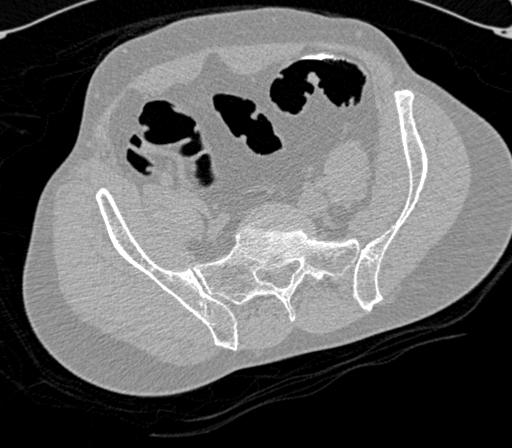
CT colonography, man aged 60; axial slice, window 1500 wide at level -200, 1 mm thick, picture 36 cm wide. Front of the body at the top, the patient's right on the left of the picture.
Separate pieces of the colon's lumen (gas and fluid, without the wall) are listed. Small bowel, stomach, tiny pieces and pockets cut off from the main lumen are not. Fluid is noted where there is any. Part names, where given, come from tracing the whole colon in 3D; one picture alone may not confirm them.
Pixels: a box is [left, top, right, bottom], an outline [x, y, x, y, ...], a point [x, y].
Position: prone (lying on the front), as the fluid layers on the anterior side.
The slice lies about 7 cm below the iliac crests. Colon lumen: 4 pieces.
1. Colon, on the patient's right: outline [155, 101, 167, 102, 174, 112, 189, 117, 194, 122, 192, 130, 198, 134, 199, 150, 188, 155, 183, 153, 183, 146, 193, 140, 191, 136, 166, 143, 155, 143, 146, 138, 145, 133, 150, 127, 141, 123, 139, 118, 145, 105]; 2.4 cm wide.
2. Colon: [197, 155, 211, 184]; 0.8 cm wide.
3. Colon, near the midline: outline [220, 94, 240, 98, 243, 101, 248, 100, 254, 104, 254, 109, 249, 117, 255, 121, 260, 114, 265, 117, 270, 123, 273, 135, 279, 140, 280, 147, 268, 153, 256, 152, 247, 143, 247, 136, 244, 133, 236, 136, 215, 107, 213, 98]; 2.0 cm wide.
4. Colon, on the patient's left: outline [318, 54, 338, 57, 356, 67, 364, 77, 359, 99, 355, 101, 355, 96, 351, 95, 347, 105, 345, 101, 337, 105, 319, 86, 321, 79, 316, 72, 310, 70, 304, 79, 313, 89, 311, 93, 306, 90, 303, 92, 305, 101, 301, 108, 295, 113, 282, 109, 272, 100, 272, 84, 276, 79, 284, 77, 283, 70, 301, 61, 302, 57]; 2.6 cm wide; 5% of it is fluid, contrast-tagged, about 740 HU, up to 6 mm deep, fluid at [302, 54, 339, 61].